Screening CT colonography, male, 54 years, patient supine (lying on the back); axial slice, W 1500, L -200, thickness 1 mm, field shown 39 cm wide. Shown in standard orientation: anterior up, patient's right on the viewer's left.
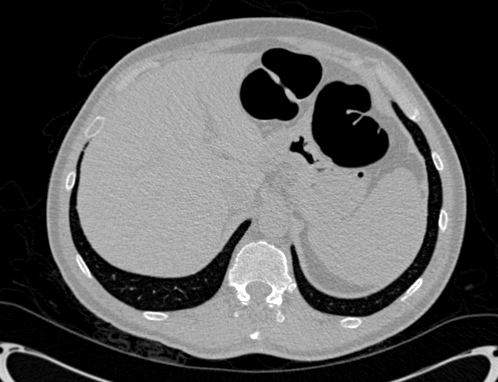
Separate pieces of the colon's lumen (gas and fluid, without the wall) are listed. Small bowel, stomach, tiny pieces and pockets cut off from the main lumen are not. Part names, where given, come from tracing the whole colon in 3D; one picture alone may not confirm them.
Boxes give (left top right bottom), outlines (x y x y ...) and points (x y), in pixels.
Height: about 15 cm above the iliac crests. Colon lumen: 3 pieces.
1. Loop of colon, near the midline: (240 69 297 119); 3.1 cm wide; gas-filled, no fluid.
2. Loop of colon, on the patient's left: outline (271 49 283 49 291 53 313 57 318 61 321 68 320 78 307 95 297 97 282 83 275 72 263 64 263 54); 2.9 cm wide; gas-filled, no fluid.
3. Loop of colon, on the patient's left: (312 82 387 166); 3.2 cm wide; gas-filled, no fluid.